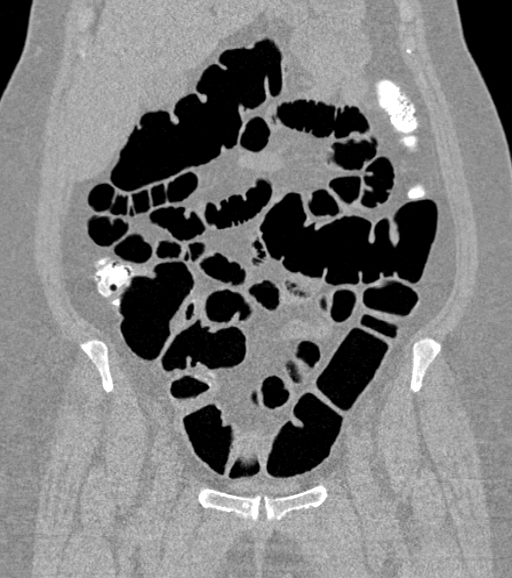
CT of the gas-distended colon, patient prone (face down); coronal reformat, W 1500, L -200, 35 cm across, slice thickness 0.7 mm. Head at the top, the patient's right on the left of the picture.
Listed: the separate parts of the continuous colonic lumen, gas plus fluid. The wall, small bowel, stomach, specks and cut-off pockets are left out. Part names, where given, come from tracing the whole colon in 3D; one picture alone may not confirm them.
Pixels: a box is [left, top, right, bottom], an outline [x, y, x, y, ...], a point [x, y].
Colon lumen: 13 pieces.
1. Ascending colon near the cecum, on the patient's right: outline [103, 259, 113, 265, 129, 265, 142, 273, 140, 277, 152, 280, 157, 277, 155, 267, 159, 264, 182, 263, 190, 273, 191, 287, 168, 320, 169, 334, 155, 357, 138, 355, 125, 340, 121, 304, 133, 279, 124, 289, 103, 294, 97, 280, 99, 274, 95, 272]; 3.4 cm wide; about 20% fluid, contrast-tagged, about 580 HU, fluid at [95, 259, 142, 294].
2. Transverse colon near the hepatic flexure, on the patient's right: outline [266, 40, 273, 43, 280, 55, 280, 89, 273, 96, 266, 73, 262, 85, 264, 99, 251, 108, 237, 105, 241, 123, 231, 147, 222, 143, 219, 153, 207, 162, 186, 165, 173, 175, 132, 190, 113, 183, 112, 171, 120, 161, 121, 151, 135, 127, 143, 127, 141, 119, 145, 114, 165, 112, 176, 126, 180, 120, 174, 112, 181, 99, 195, 94, 201, 104, 206, 103, 207, 94, 198, 91, 197, 86, 209, 66, 228, 69, 220, 61, 223, 52, 251, 50]; 3.9 cm wide; gas-filled, no fluid.
3. Cecum, on the patient's right: [163, 321, 244, 370]; 2.4 cm wide; gas-filled, no fluid.
4. Sigmoid colon, on the patient's right: [171, 377, 208, 397]; 1.3 cm wide; no fluid.
5. Sigmoid colon, on the patient's right: outline [209, 405, 214, 406, 220, 412, 220, 425, 230, 428, 229, 446, 222, 473, 210, 467, 196, 453, 184, 422, 186, 416]; 2.5 cm wide; gas-filled, no fluid.
6. Sigmoid colon, near the midline: [230, 462, 258, 477]; 0.7 cm wide; no fluid.
7. Transverse colon, on the patient's left: outline [289, 193, 299, 195, 304, 228, 314, 223, 313, 229, 317, 231, 344, 216, 361, 217, 370, 223, 367, 241, 372, 244, 377, 223, 386, 220, 388, 240, 394, 248, 400, 240, 395, 220, 399, 209, 409, 202, 432, 201, 436, 209, 434, 235, 419, 278, 411, 282, 396, 270, 387, 276, 380, 271, 378, 278, 365, 283, 363, 272, 358, 270, 356, 283, 333, 284, 326, 280, 327, 266, 321, 276, 286, 268, 284, 255, 276, 258, 270, 254, 261, 226, 270, 210]; 3.5 cm wide; filled with gas.
8. Sigmoid colon, on the patient's left: outline [307, 393, 340, 416, 338, 433, 328, 454, 314, 467, 294, 475, 272, 475, 267, 464, 273, 444, 287, 422, 297, 428, 304, 426, 296, 417, 294, 408]; 3.1 cm wide; filled with gas.
9. Sigmoid colon, on the patient's left: outline [353, 329, 377, 338, 386, 344, 386, 349, 363, 389, 349, 407, 342, 408, 319, 389, 317, 381]; 2.9 cm wide; filled with gas.
10. Sigmoid colon near the descending colon, on the patient's left: outline [364, 315, 371, 316, 376, 320, 385, 322, 390, 326, 393, 326, 395, 328, 395, 334, 393, 336, 386, 335, 372, 327, 365, 325, 364, 323, 362, 323]; 0.8 cm wide; gas-filled, no fluid.
11. Sigmoid-descending junction, on the patient's left: [364, 283, 417, 314]; 2.0 cm wide; no fluid.
12. Splenic flexure running into the transverse colon, on the patient's left: outline [383, 80, 390, 81, 396, 86, 404, 100, 412, 107, 416, 127, 410, 132, 397, 130, 390, 120, 389, 114, 381, 105, 377, 85]; 1.7 cm wide; filled with fluid, tagged bright, near 750 HU.
13. Transverse colon, on the patient's left: [408, 186, 424, 198]; 0.8 cm wide; fluid-filled, almost no gas, tagged bright, near 1050 HU.